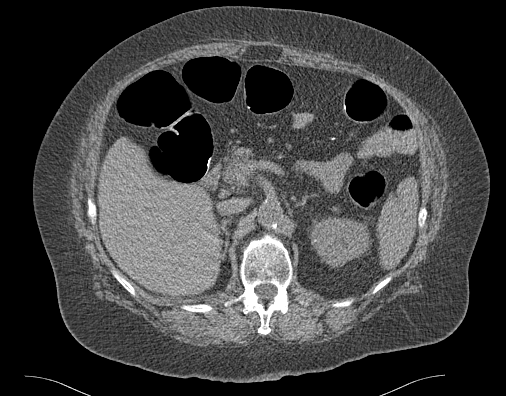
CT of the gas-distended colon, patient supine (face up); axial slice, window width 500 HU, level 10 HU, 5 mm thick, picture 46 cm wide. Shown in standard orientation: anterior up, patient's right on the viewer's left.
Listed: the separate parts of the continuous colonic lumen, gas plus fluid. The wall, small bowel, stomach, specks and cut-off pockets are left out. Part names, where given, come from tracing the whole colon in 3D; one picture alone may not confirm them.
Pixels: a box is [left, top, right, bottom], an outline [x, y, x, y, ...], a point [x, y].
Level: about 12 cm above the top of the iliac crests. 7 separate pieces of colon lumen.
1. Transverse colon, on the patient's right: [118, 71, 188, 125]; 4.1 cm wide; gas-filled, no fluid.
2. Transverse colon, on the patient's right: [152, 114, 211, 181]; 4.0 cm wide; gas, with bright residue at its wall.
3. Transverse colon, on the patient's right: [183, 57, 239, 102]; 3.8 cm wide; filled with gas.
4. Transverse colon, near the midline: [246, 66, 291, 112]; 3.7 cm wide; filled with gas.
5. Transverse colon near the splenic flexure, on the patient's left: [346, 85, 384, 120]; 3.0 cm wide; gas-filled, no fluid.
6. Descending colon, on the patient's left: [350, 178, 372, 205]; 1.7 cm wide; gas-filled, no fluid.
7. Descending colon, on the patient's left: [367, 172, 383, 190]; 1.1 cm wide; no fluid.